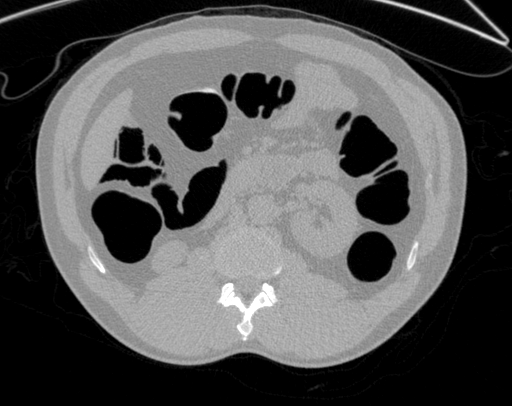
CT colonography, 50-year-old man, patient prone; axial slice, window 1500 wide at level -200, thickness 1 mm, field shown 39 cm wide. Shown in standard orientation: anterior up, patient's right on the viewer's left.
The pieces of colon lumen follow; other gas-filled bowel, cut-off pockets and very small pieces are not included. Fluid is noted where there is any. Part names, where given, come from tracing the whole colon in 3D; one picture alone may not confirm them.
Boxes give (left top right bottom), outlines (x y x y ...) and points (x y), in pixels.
Height: about 10 cm above the iliac crests. The open lumen of the colon shows in 8 places.
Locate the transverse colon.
On the patient's right, (169 93 226 150), 3.3 cm wide, gas-filled; some tagged residue lies along the wall; near the midline, (222 75 234 99), 0.8 cm wide; near the midline, outline (256 73 264 76 266 84 269 84 274 77 279 78 276 91 278 98 282 97 283 86 286 81 290 81 293 85 293 93 290 99 275 106 267 117 262 115 265 108 263 104 257 106 256 115 248 116 236 101 236 93 243 76), 2.3 cm wide; on the patient's left, (337 113 349 127), 0.5 cm wide; on the patient's left, outline (359 116 368 118 396 150 391 157 372 170 354 176 342 168 340 163 346 154 340 151 353 121), 3.2 cm wide; on the patient's left, (356 170 408 223), 3.1 cm wide.
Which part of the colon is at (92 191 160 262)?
Ascending colon near the right colic (hepatic) flexure, 4.0 cm wide.
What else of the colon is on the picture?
Descending colon, on the patient's left, (348 232 395 280), 3.3 cm wide.